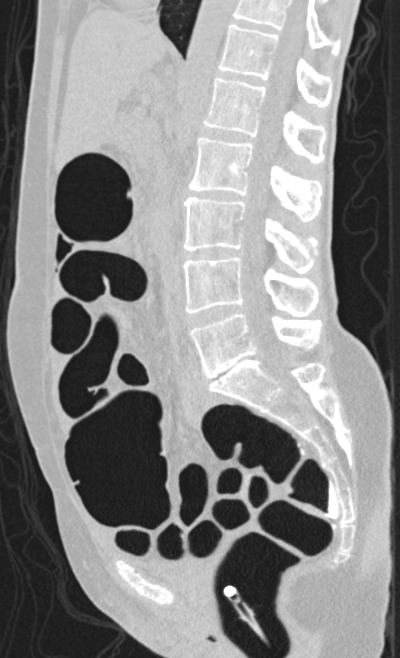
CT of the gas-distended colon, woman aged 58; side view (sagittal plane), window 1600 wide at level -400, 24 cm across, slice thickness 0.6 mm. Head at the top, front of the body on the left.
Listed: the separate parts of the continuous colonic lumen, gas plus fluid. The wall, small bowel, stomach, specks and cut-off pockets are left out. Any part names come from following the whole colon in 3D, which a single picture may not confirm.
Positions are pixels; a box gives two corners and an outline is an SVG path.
Patient supine: fluid settles along the back wall.
The plane lies in the midline. 6 separate pieces of colon lumen.
1. Loop of colon: x1=56 y1=154 x2=131 y2=241; 4.3 cm wide; no fluid.
2. Loop of colon: x1=65 y1=391 x2=169 y2=528; 5.4 cm wide; gas only.
3. Loop of colon: outline M221 405L243 407L250 414L282 429L294 440L299 456L283 480L274 481L262 464L246 467L241 463V442L233 445L231 456L226 459L217 455L204 435L202 423L207 412Z; 2.5 cm wide; gas-filled, no fluid.
4. Rectum: outline M249 533L267 538L298 558L279 573L273 600L275 616L288 641L282 657H250L224 631L216 591L218 571L236 541Z (without the non-lumen island at outline M226 585L235 586L240 592L242 599L254 609L256 618L268 638V646L255 635L247 624L237 618L232 605L222 594V588Z); 3.3 cm wide; gas, with bright residue at its wall.
5. Loop of colon: outline M279 500L333 525L329 527L331 536L325 547L314 555H308L288 541L264 530L259 517L266 507Z; 2.2 cm wide; gas only.
6. Loop of colon: outline M307 460L314 461L325 477L331 478L335 482L337 503L335 516L329 515L327 510H323L313 503L291 497L290 495L295 490L292 482Z; 2.1 cm wide; 20% of it is fluid, tagged bright, near 960 HU, up to 7 mm deep, fluid at x1=326 y1=478 x2=337 y2=516.